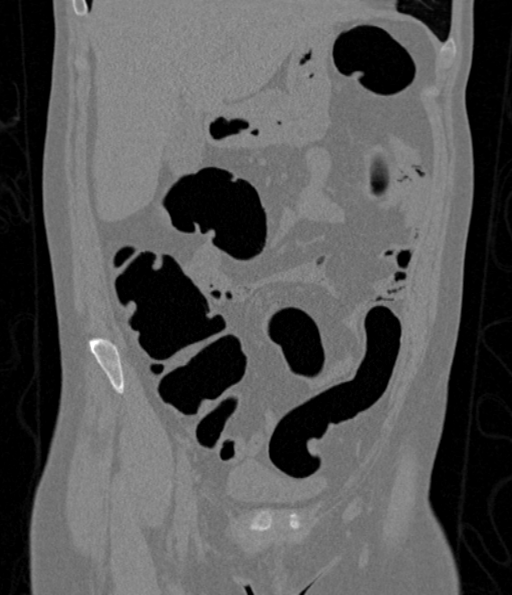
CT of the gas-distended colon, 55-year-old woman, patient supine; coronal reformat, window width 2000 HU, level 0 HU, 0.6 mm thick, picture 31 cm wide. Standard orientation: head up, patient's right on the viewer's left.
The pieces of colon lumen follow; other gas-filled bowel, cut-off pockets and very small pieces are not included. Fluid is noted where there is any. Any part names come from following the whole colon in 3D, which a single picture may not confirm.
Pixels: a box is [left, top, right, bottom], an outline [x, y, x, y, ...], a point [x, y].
7 separate pieces of colon lumen.
1. Ascending colon near the hepatic flexure, on the patient's right: [115, 247, 133, 266]; 0.6 cm wide.
2. Cecum near the ascending colon, on the patient's right: outline [142, 252, 154, 255, 150, 265, 153, 271, 163, 266, 165, 255, 171, 257, 205, 299, 208, 310, 204, 316, 212, 319, 220, 315, 222, 329, 180, 347, 167, 358, 151, 356, 139, 342, 140, 331, 133, 329, 130, 322, 137, 303, 128, 300, 123, 304, 116, 288, 117, 278]; 4.1 cm wide.
3. Cecum, on the patient's right: outline [228, 335, 237, 339, 245, 357, 240, 379, 226, 386, 216, 397, 202, 398, 195, 413, 184, 413, 165, 401, 159, 392, 163, 378]; 2.8 cm wide.
4. Transverse colon running into the hepatic flexure, near the midline: [164, 168, 265, 258]; 3.3 cm wide.
5. Sigmoid colon, on the patient's left: outline [377, 306, 386, 307, 400, 328, 397, 354, 385, 388, 369, 406, 352, 417, 328, 422, 318, 438, 310, 436, 305, 441, 309, 455, 319, 461, 313, 472, 296, 477, 282, 471, 269, 451, 276, 427, 295, 408, 354, 379, 367, 351, 365, 320]; 2.2 cm wide.
6. Sigmoid colon, on the patient's left: [269, 307, 323, 375]; 2.4 cm wide.
7. Left colic (splenic) flexure, on the patient's left: [333, 26, 414, 94]; 3.0 cm wide.